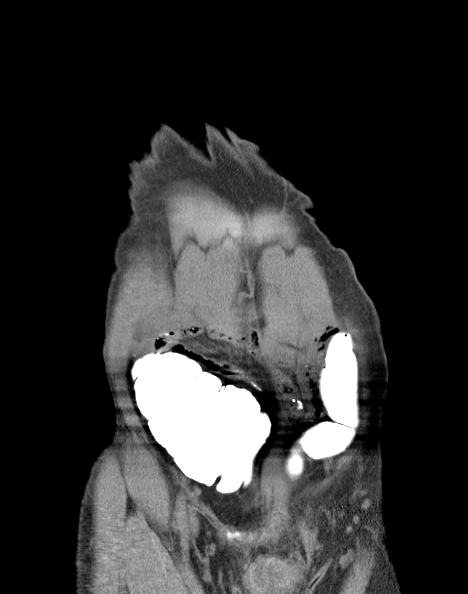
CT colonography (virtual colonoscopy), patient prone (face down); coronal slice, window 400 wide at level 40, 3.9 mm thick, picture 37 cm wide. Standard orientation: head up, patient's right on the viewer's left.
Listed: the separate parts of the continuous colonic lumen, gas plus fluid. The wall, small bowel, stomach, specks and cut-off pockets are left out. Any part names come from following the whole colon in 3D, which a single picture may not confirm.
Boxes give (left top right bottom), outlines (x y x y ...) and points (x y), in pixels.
Colon lumen: 3 pieces.
1. Cecum near the ascending colon, on the patient's right: outline (167 353 192 360 202 373 215 377 223 387 246 390 266 418 267 433 250 458 247 480 237 488 221 491 216 481 206 483 188 474 155 436 154 421 142 412 134 369 149 355); 7.2 cm wide; filled with fluid, contrast-tagged, about 1210 HU.
2. Sigmoid colon, on the patient's left: (291 459 299 471); 0.7 cm wide; fluid for the most part.
3. Sigmoid colon, on the patient's left: outline (338 334 346 334 351 339 356 369 357 424 342 450 312 457 301 449 300 441 304 435 319 424 338 423 329 414 321 391 326 355 330 342); 2.8 cm wide; fluid-filled, almost no gas, tagged (1150 HU).